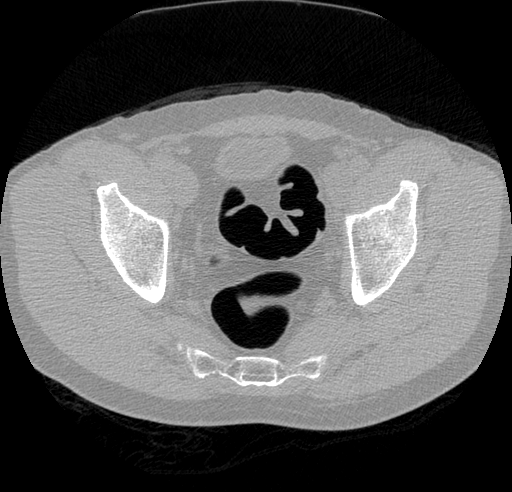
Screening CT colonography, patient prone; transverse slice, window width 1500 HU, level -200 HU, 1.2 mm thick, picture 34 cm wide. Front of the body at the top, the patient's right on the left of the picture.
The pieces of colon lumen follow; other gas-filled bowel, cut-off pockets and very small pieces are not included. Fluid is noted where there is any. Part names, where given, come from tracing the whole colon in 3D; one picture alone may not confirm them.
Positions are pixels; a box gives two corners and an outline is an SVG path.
Level: about 11 cm below the top of the iliac crests. The open lumen of the colon shows in 3 places.
1. Rectum near the sigmoid colon, near the midline: outline M274 273L299 279L295 282L298 284L296 288L277 294L258 291L248 294L241 291L235 294V298L244 316L250 319L268 308L283 309L287 320L282 332L265 347H246L234 342L213 315L215 296L226 288L244 285L257 277Z; 2.1 cm wide.
2. Sigmoid colon, near the midline: outline M294 166L311 176L317 191L315 198L323 208L324 226L315 228L311 242L295 254L264 258L252 254L246 245L238 246L228 240L220 229L221 216L231 217L249 205L259 208L266 216L262 229L265 233L277 219L291 236L299 235L298 227L288 216L301 217L303 209H285L280 203L282 191L294 185L292 181L280 183V180Z; 2.2 cm wide.
3. Sigmoid colon, near the midline: x1=221 y1=190 x2=243 y2=213; 0.9 cm wide.
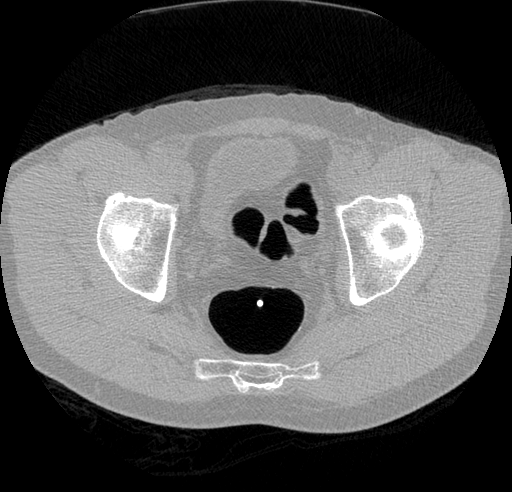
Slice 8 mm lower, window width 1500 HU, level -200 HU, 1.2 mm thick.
The open lumen of the colon shows in 4 places.
1. Rectum, near the midline: x1=209 y1=287 x2=302 y2=353; 4.2 cm wide.
2. Sigmoid colon, near the midline: x1=233 y1=209 x2=263 y2=245; 1.7 cm wide.
3. Sigmoid colon, near the midline: outline M273 221L278 222L281 225L285 235V241L287 242L285 244L289 246L286 247L289 251H283L282 255L278 259L270 258L260 249L262 246V242L268 233L269 225L271 223H275Z; 1.5 cm wide.
4. Sigmoid colon, on the patient's left: outline M301 184L309 187L307 188L308 192L316 209L313 216L317 221V225L315 226L316 230L313 233L308 231L302 232L294 225L284 220L285 215H290L296 218L308 214L301 207H290L286 204L290 193L296 190Z; 1.2 cm wide.
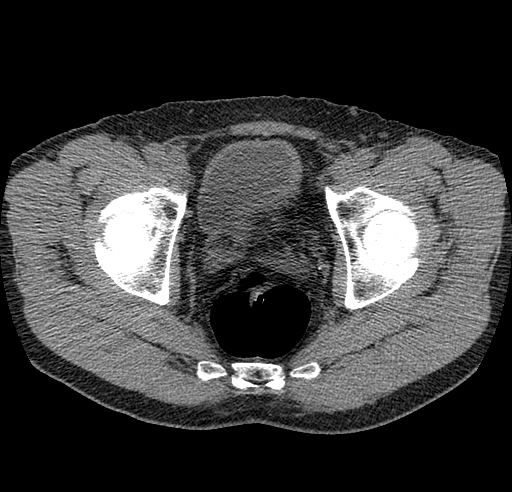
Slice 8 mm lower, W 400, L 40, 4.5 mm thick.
One piece of colon lumen.
1. Rectum, near the midline: x1=212 y1=287 x2=309 y2=356; 3.4 cm wide.